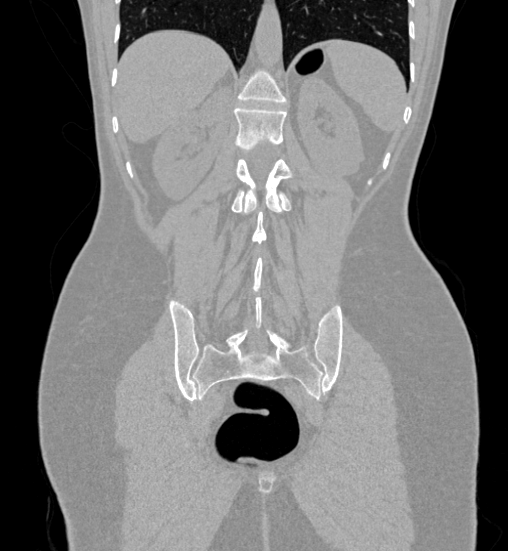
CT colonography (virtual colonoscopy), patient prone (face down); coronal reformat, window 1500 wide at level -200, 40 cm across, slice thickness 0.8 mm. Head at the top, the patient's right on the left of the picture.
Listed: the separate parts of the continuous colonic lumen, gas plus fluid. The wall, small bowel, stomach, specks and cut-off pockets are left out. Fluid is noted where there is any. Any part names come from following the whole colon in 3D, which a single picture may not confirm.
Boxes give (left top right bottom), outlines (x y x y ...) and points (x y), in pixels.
The open lumen of the colon shows in one place.
Sigmoid colon near the rectum, near the midline, at (216 383 298 461): 3.4 cm wide.